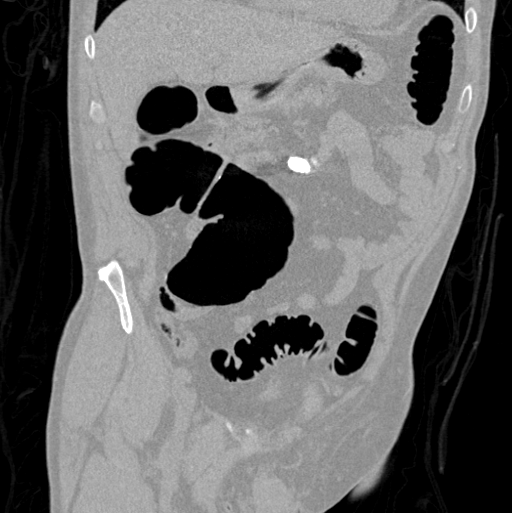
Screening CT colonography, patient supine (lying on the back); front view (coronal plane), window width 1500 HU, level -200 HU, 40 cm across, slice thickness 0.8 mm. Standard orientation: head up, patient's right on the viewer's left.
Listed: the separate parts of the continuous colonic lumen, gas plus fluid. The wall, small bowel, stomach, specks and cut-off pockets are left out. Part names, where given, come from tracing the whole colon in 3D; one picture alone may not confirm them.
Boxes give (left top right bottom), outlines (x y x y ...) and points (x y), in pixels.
Colon lumen: 8 pieces.
Ascending colon, on the patient's right, at (126 139 221 215): 4.3 cm wide, filled with gas. Right colic (hepatic) flexure, on the patient's right, at (137 86 196 133): 3.3 cm wide, filled with gas. Cecum near the ascending colon, near the midline, at outline (229 164 263 181 281 198 292 217 292 239 286 247 283 265 260 287 235 302 201 305 174 294 167 283 168 274 187 255 204 227 224 217 218 213 205 218 199 212): 5.9 cm wide, filled with gas. Sigmoid colon, near the midline, at outline (300 315 309 317 310 328 315 323 322 331 311 348 289 353 287 342 283 350 275 343 276 357 272 355 269 363 260 356 262 368 245 379 230 380 213 366 213 352 222 350 226 352 223 366 228 367 232 357 238 370 243 363 235 352 238 341 250 344 247 335 254 338 253 329 263 320 270 327 278 316): 2.1 cm wide, gas only. Transverse colon, on the patient's left, at (288 157 309 172): 1.1 cm wide, filled with fluid, tagged (2510 HU). Sigmoid colon, on the patient's left, at outline (353 315 371 320 376 325 376 328 363 363 357 369 347 374 339 374 335 368 335 359 342 365 345 364 343 358 337 352 340 345 344 341 352 346 358 343 357 340 346 336 346 331): 1.9 cm wide, no fluid. Sigmoid colon near the descending colon, on the patient's left, at (358 306 375 317): 0.6 cm wide, gas only. Splenic flexure running into the transverse colon, on the patient's left, at (408 15 453 124): 2.7 cm wide, no fluid.